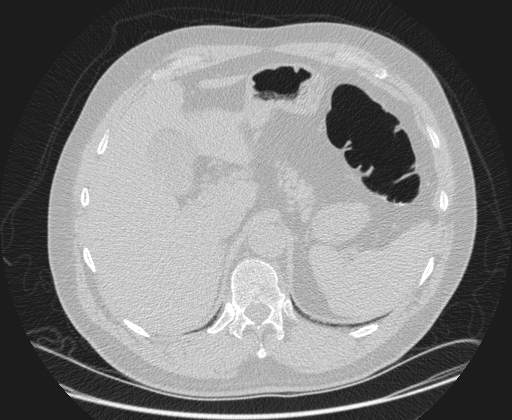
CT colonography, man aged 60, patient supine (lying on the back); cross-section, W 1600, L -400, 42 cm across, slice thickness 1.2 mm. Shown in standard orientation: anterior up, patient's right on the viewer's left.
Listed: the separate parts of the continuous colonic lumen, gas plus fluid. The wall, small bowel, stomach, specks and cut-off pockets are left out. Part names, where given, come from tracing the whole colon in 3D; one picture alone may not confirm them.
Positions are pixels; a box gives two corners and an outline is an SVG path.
Level: about 14 cm above the top of the iliac crests. The open lumen of the colon shows in one place.
Descending colon running into the splenic flexure, on the patient's left, at outline M346 84L361 90L398 121L392 130L394 135L401 130L406 135L414 157L408 169L412 170L392 183L413 175L418 177L417 191L409 201H396L394 197L389 200L386 193L365 184L363 178L370 176L374 166L370 164L363 171L361 163L353 167L348 162L345 152L352 149L348 146L352 143L350 139L341 147L331 142L327 115L332 109L334 91Z: 3.8 cm wide, filled with gas.